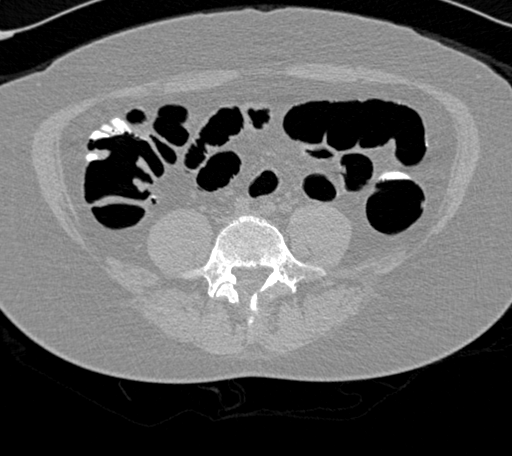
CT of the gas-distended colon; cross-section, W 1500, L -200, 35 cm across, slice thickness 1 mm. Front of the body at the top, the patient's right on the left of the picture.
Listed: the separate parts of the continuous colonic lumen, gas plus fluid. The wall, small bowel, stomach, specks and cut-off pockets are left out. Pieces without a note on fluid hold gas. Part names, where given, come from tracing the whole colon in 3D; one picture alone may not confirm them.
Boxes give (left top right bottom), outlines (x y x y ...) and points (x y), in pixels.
Position: prone, as the fluid layers on the anterior side.
Level: at the top of the iliac crests. 6 separate pieces of colon lumen.
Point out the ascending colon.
On the patient's right, outline (116 118 127 124 133 139 148 144 161 163 162 172 156 175 139 154 134 164 148 175 151 182 134 176 131 183 138 192 149 193 145 198 104 194 89 202 85 197 89 154 95 153 98 161 111 154 107 148 95 146 89 149 90 135), 2.5 cm wide, about 15% fluid, contrast-tagged, about 630 HU, up to 16 mm deep, fluid at (90 118 131 141) and (89 152 98 162); on the patient's right, (92 204 143 227), 1.6 cm wide.
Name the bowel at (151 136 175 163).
Cecum-ascending junction, 0.8 cm wide.
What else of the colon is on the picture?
Cecum near the ascending colon, on the patient's right, (154 106 188 145), 1.6 cm wide.
Transverse colon, on the patient's left, outline (374 99 405 106 418 115 425 150 417 162 405 164 398 158 396 139 392 136 374 146 363 147 358 139 348 148 337 149 328 143 326 131 319 142 309 142 292 138 284 128 285 116 293 107 309 102 363 103), 3.1 cm wide.
Descending colon, on the patient's left, (367 172 423 233), 3.2 cm wide, 10% of it is fluid, tagged bright, near 730 HU, up to 8 mm deep, fluid at (379 172 409 182).